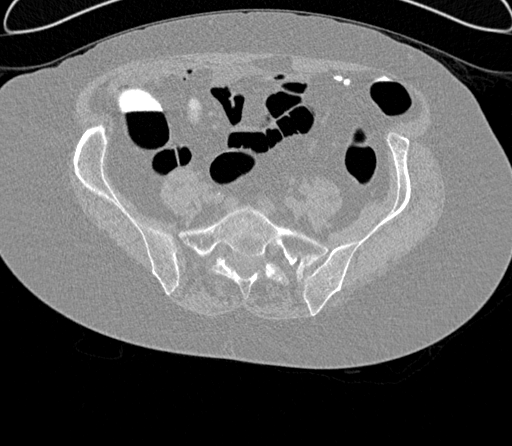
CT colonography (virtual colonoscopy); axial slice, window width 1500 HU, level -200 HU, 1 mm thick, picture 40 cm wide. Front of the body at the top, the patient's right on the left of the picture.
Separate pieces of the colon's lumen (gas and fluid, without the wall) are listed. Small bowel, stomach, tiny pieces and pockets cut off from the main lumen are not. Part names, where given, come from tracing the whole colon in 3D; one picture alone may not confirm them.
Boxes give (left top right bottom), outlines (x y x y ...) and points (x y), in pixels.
Patient prone (face down): fluid settles along the anterior wall.
Level: about 5 cm below the top of the iliac crests. Colon lumen: 4 pieces.
| Part | Side | Place | Width | Content |
| --- | --- | --- | --- | --- |
| colon | on the patient's right | (122 89 168 148) | 3.0 cm | about 35% fluid, contrast-tagged, about 760 HU, up to 20 mm deep, fluid at (122 89 162 114) |
| colon | near the midline | (210 153 253 182) | 2.2 cm | gas-filled, no fluid |
| colon | on the patient's left | (345 147 375 182) | 2.2 cm | no fluid |
| colon | on the patient's left | (371 77 410 114) | 2.4 cm | fluid fills about 10%, tagged bright, near 500 HU, up to 5 mm deep, fluid at (374 77 392 83) |